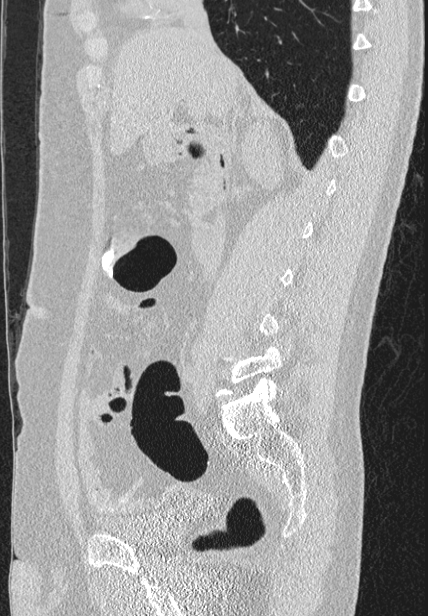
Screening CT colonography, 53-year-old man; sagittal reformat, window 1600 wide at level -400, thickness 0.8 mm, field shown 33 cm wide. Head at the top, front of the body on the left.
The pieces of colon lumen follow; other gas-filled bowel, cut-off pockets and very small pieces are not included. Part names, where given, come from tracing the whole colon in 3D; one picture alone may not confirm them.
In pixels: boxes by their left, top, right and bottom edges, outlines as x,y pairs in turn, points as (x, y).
Position: prone, as the fluid layers on the front side.
The plane lies 3 cm right of the midline. The open lumen of the colon shows in 3 places.
1. Loop of colon: outline (154,236,165,240,172,247,176,259,171,269,153,287,135,291,127,289,114,277,108,276,102,266,102,258,106,256,109,240,114,241,112,257,116,263,134,249,139,241); 3.2 cm wide; 10% of it is fluid, contrast-tagged, about 1150 HU, up to 11 mm deep, fluid at (l=102, t=239, r=115, b=277).
2. Loop of colon: outline (160,361,172,365,179,381,177,391,163,392,182,401,183,412,173,419,190,424,207,454,204,471,191,481,184,478,182,481,157,466,132,434,137,385,143,372); 3.8 cm wide; no fluid.
3. Loop of colon: outline (242,498,250,499,252,506,254,502,259,513,263,533,258,539,252,541,251,544,229,544,227,548,214,546,207,549,205,547,201,550,194,547,195,545,192,543,200,537,207,536,208,538,209,535,212,538,215,534,217,536,218,532,223,533,224,536,228,532,228,513,236,501); 2.6 cm wide; gas-filled, no fluid.